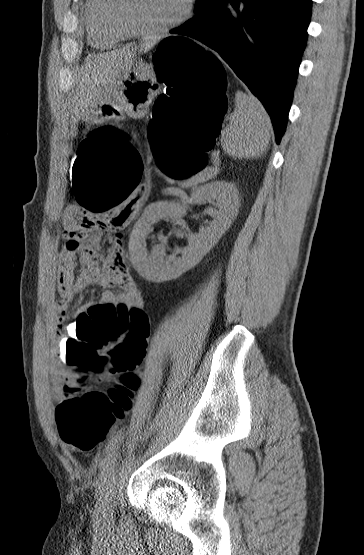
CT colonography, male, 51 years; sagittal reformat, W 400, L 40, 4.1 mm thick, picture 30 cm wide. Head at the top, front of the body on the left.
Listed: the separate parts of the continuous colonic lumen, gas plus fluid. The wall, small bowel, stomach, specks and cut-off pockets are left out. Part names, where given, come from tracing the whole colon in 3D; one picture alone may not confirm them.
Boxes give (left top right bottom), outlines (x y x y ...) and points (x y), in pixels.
The fluid lies against the front wall of the bowel, so the patient is prone (face down).
The plane lies 6 cm left of the midline. Colon lumen: 7 pieces.
1. Sigmoid colon: (56 392 113 449); 3.4 cm wide; filled with gas.
2. Sigmoid colon: (61 340 96 363); 1.6 cm wide; 15% of it is fluid, tagged bright, near 840 HU, up to 7 mm deep, fluid at (61 340 68 359).
3. Sigmoid colon: (68 305 118 346); 2.0 cm wide; about 10% fluid, tagged bright, near 1140 HU, up to 10 mm deep, fluid at (68 322 79 338).
4. Transverse colon: (69 128 141 210); 4.8 cm wide; under 5% fluid, tagged (230 HU), up to 4 mm deep, fluid at (69 170 73 180).
5. Sigmoid-descending junction: (110 390 129 408); 0.9 cm wide; filled with gas.
6. Sigmoid colon: (118 306 127 326); 0.6 cm wide; gas-filled, no fluid.
7. Descending colon near the splenic flexure: (149 37 226 176); 4.8 cm wide; gas only.